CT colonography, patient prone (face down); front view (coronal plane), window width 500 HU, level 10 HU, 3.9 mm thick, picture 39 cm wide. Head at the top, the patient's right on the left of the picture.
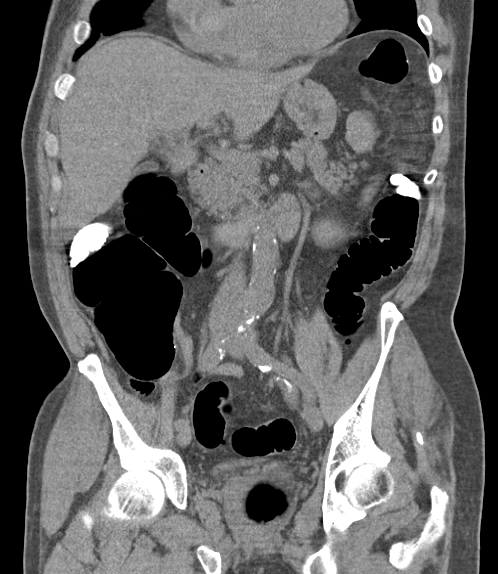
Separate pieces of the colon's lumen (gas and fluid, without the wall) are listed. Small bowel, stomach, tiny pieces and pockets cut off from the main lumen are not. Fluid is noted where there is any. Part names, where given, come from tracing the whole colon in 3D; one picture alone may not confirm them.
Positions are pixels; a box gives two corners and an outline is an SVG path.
9 separate pieces of colon lumen.
Cecum near the ascending colon, on the patient's right, at outline M92 224H103L108 227V232L104 237V241L98 248L91 250L84 259L75 265H72L71 260L73 257L71 250L74 239L81 229Z: 1.9 cm wide, filled with fluid, contrast-tagged, about 2400 HU. Cecum, on the patient's right, at outline M125 235L136 238L164 262L153 274L169 273L180 286L170 327L173 355L158 377L134 376L117 358L96 322L98 308L110 297L104 294L87 304L75 289L76 268Z: 5.5 cm wide. Transverse colon near the right colic (hepatic) flexure, on the patient's right, at outline M145 177L170 181L174 192L164 194L161 199L177 197L187 211L190 223L182 236L192 234L199 246V263L192 274L176 268L144 239V233L137 234L127 226V219L139 213L135 210L125 214L132 201L127 197L128 191L136 181Z: 3.4 cm wide. Sigmoid colon, on the patient's right, at x1=194 y1=384 x2=226 y2=446: 2.2 cm wide. Sigmoid colon, near the midline, at x1=233 y1=420 x2=294 y2=454: 1.9 cm wide. Rectum, near the midline, at x1=250 y1=490 x2=277 y2=519: 1.8 cm wide. Descending colon near the sigmoid colon, on the patient's left, at outline M393 196L416 201L412 246L407 247L410 254L395 267L389 264L387 273L361 281L359 290L348 292L363 304L354 313L358 316L354 321H334L344 316L331 315L325 308L333 274L342 257L350 259L349 250L355 245L360 247L362 240L366 239L370 245L371 236L382 245L392 240L390 235L375 233L372 223L377 219L375 211L379 205Z: 3.1 cm wide. Splenic flexure, on the patient's left, at x1=370 y1=40 x2=406 y2=82: 2.5 cm wide. Descending colon, on the patient's left, at outline M401 176L406 177L417 187L419 192L417 196L405 195L396 191V189L399 186L393 182L399 179Z: 1.2 cm wide, fluid-filled, almost no gas, contrast-tagged, about 2190 HU.